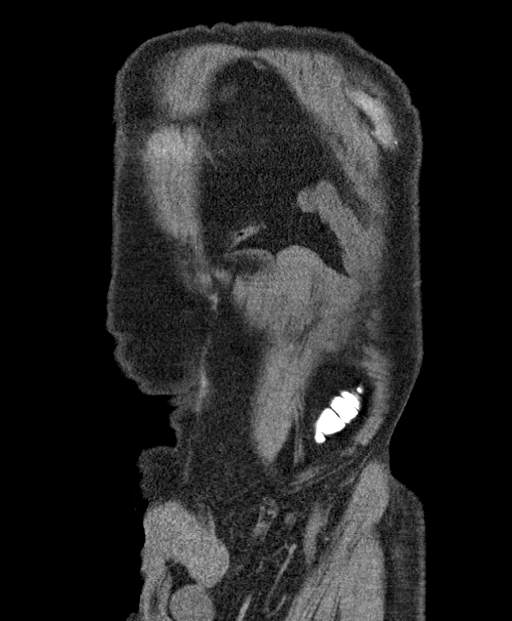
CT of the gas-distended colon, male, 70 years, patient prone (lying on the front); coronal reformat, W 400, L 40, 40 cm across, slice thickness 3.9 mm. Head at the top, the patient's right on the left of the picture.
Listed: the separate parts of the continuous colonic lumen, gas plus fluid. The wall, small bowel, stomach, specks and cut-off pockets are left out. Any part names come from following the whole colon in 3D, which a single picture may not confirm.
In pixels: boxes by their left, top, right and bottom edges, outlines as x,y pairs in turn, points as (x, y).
One piece of colon lumen.
1. Sigmoid colon, on the patient's left: outline (344,394,349,394,355,399,355,414,350,417,349,420,345,421,338,429,332,431,321,430,319,427,319,420,321,416,326,410,332,410,333,403,338,398,342,398); 1.7 cm wide; fluid-filled, almost no gas, tagged bright, near 990 HU.